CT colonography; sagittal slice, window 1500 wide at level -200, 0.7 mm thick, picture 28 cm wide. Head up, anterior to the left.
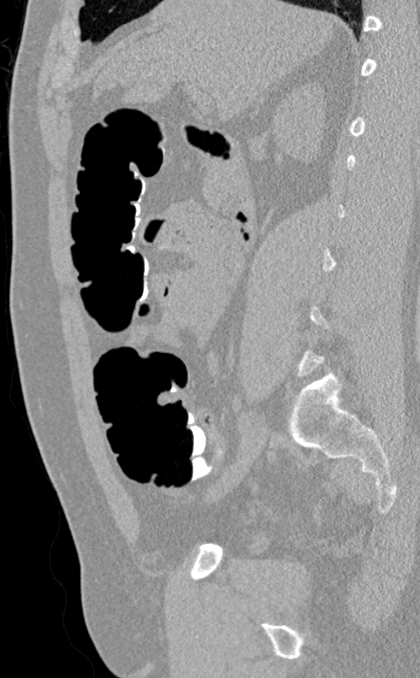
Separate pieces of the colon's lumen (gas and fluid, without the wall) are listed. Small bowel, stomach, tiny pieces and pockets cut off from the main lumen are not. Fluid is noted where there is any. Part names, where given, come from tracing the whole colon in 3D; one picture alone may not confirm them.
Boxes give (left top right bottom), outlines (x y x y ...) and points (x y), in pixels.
Position: supine (face up), as the fluid layers on the back side.
The plane lies 4 cm right of the midline. Colon lumen: 2 pieces.
| Part | Place | Width | Content |
| --- | --- | --- | --- |
| transverse colon running into the hepatic flexure | (71 110 162 330) | 4.0 cm | under 5% fluid, contrast-tagged, about 780 HU, fluid at (130 197 141 229) and (139 258 148 299) |
| cecum near the ascending colon | (94 347 210 486) | 4.5 cm | fluid fills about 5%, contrast-tagged, about 1050 HU, fluid at (186 413 210 481) |